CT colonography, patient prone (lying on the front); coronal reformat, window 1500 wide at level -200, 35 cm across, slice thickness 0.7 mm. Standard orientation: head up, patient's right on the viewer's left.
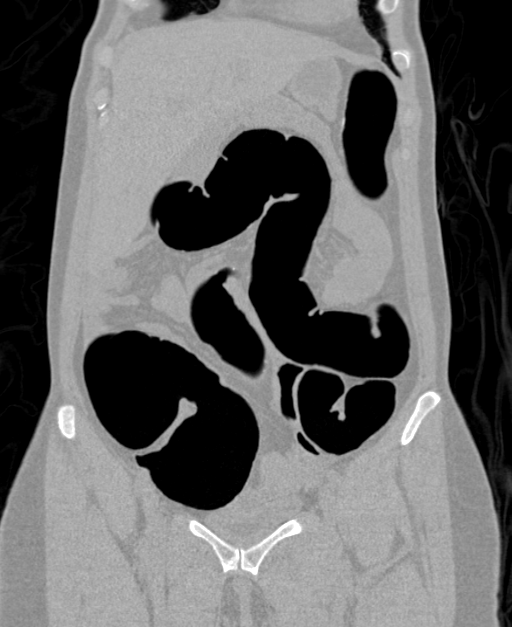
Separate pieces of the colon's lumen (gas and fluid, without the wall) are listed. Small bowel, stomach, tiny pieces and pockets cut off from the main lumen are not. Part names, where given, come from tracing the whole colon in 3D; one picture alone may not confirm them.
In pixels: boxes by their left, top, right and bottom edges, outlines as x,y pairs in turn, points as (x, y).
Colon lumen: 5 pieces.
| Part | Side | Place | Width | Content |
| --- | --- | --- | --- | --- |
| stretch from the ascending colon to the cecum | on the patient's right | outline (124,331,138,331,160,342,166,340,193,354,217,375,221,386,239,395,250,408,258,433,256,451,241,489,222,506,204,509,174,500,163,493,151,471,139,465,136,458,166,446,183,421,198,411,194,400,180,397,170,424,150,444,139,448,121,444,98,417,85,379,86,352,96,339) | 6.4 cm | filled with gas |
| transverse colon | across the midline | outline (251,130,275,131,286,142,304,139,324,161,327,206,297,278,315,302,307,315,365,316,376,339,382,335,379,310,389,306,408,338,406,362,394,376,356,376,297,362,268,335,249,295,257,233,274,204,295,200,299,192,270,193,256,219,208,247,187,251,161,238,152,208,162,188,185,181,189,193,196,186,209,198,205,181,218,159,226,161,226,147) | 4.5 cm | filled with gas |
| sigmoid colon | near the midline | outline (223,270,227,270,227,274,221,286,262,345,261,364,254,373,229,363,213,345,203,341,195,328,193,299,210,278) | 3.1 cm | no fluid |
| sigmoid colon near the descending colon | on the patient's left | (l=298, t=370, r=394, b=454) | 3.1 cm | gas only |
| left colic (splenic) flexure running into the transverse colon | on the patient's left | (l=343, t=71, r=395, b=197) | 3.3 cm | gas only |